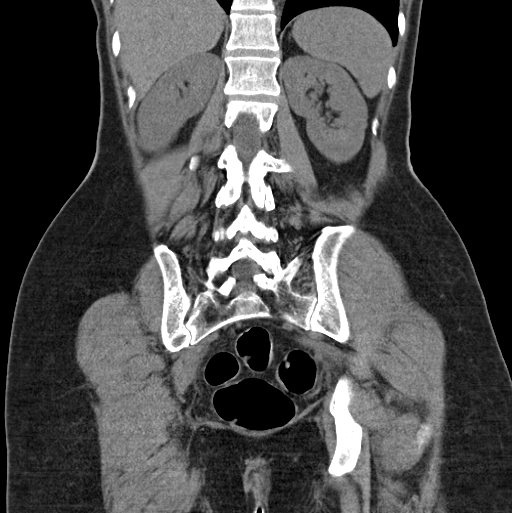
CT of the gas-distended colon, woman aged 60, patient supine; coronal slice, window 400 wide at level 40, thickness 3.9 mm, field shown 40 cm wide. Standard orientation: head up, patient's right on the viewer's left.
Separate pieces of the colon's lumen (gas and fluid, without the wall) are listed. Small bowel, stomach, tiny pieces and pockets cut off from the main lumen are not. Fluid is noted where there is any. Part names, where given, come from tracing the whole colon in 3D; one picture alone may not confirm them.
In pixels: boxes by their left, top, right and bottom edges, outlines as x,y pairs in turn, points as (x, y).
The open lumen of the colon shows in 4 places.
1. Upper rectum or lowest sigmoid colon, near the midline: (l=206, t=353, r=236, b=383); 2.0 cm wide.
2. Rectum, near the midline: (l=214, t=380, r=293, b=428); 3.5 cm wide.
3. Sigmoid colon, near the midline: outline (253,329,261,329,265,332,264,338,269,346,265,364,258,369,253,368,251,364,259,356,254,352,240,352,238,349,239,340,244,334); 1.7 cm wide.
4. Sigmoid colon, on the patient's left: (l=281, t=353, r=313, b=391); 2.0 cm wide.